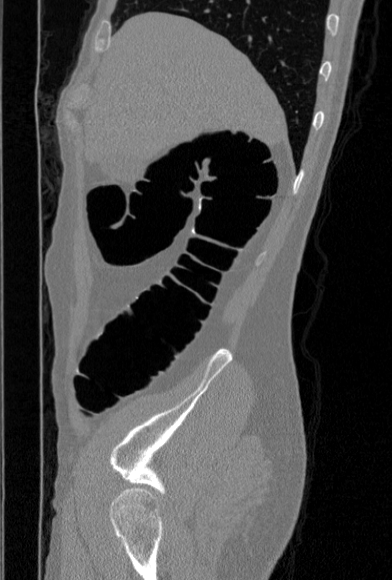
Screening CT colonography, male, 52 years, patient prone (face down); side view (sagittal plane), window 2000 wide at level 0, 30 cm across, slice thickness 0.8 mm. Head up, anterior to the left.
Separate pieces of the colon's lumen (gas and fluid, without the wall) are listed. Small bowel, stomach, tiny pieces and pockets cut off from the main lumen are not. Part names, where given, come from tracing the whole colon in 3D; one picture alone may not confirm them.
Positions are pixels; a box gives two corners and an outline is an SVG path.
The plane lies 10 cm right of the midline. 4 separate pieces of colon lumen.
1. Ascending colon near the cecum: outline M165 276L210 307L204 318L197 319L199 329L183 348L172 350L173 358L168 365L150 375L143 387L124 395L114 393L115 402L98 412L83 407L76 395L74 378H90L80 371L89 347L119 315L134 313L131 305L142 293L155 285L165 288Z; 5.0 cm wide; gas only.
2. Stretch from the transverse colon to the ascending colon: outline M225 131L264 144L270 156L261 163L271 162L276 173L275 192L254 196L270 205L245 243L233 246L196 231L202 201L213 199L201 185L218 178L209 174L211 158L205 157L200 168L193 162L192 189L178 191L191 200V210L170 244L137 263L107 262L90 227L89 192L112 185L122 191L124 211L108 226L115 230L127 215L136 218L130 195L143 193L136 184L151 181L145 177L151 164L181 144Z; 4.0 cm wide; gas, with bright residue at its wall.
3. Ascending colon: outline M182 254L188 255L192 261L201 266L220 273L218 283L212 281L207 282L216 288L210 302L196 290L181 282L171 271L174 268L189 269L178 263Z; 1.8 cm wide; gas-filled, no fluid.
4. Ascending colon: outline M190 239H198L225 249L234 250L236 251V254L232 258V261L227 269H220L203 262L195 254L188 251L187 248Z; 1.6 cm wide; gas only.